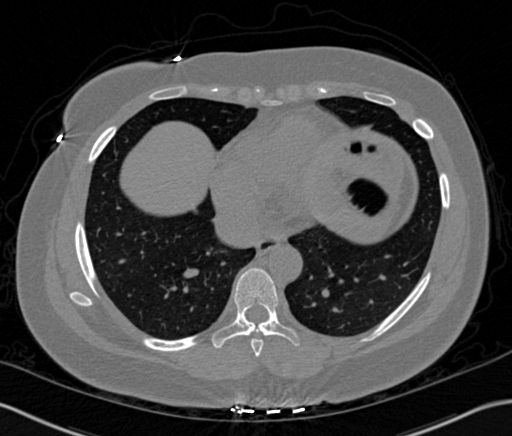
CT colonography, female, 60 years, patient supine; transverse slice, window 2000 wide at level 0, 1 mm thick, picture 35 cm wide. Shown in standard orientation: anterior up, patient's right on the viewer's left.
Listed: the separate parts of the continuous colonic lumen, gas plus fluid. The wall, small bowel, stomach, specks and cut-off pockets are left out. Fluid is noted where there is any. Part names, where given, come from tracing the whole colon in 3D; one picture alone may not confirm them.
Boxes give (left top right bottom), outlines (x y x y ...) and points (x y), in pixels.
The slice lies about 24 cm above the iliac crests. Colon lumen: one piece.
1. Left colic (splenic) flexure, on the patient's left: outline (358 180 372 183 379 188 385 196 383 205 373 214 365 211 366 205 360 207 358 203 354 203 352 200 355 193 350 192 349 188 352 183); 1.6 cm wide.